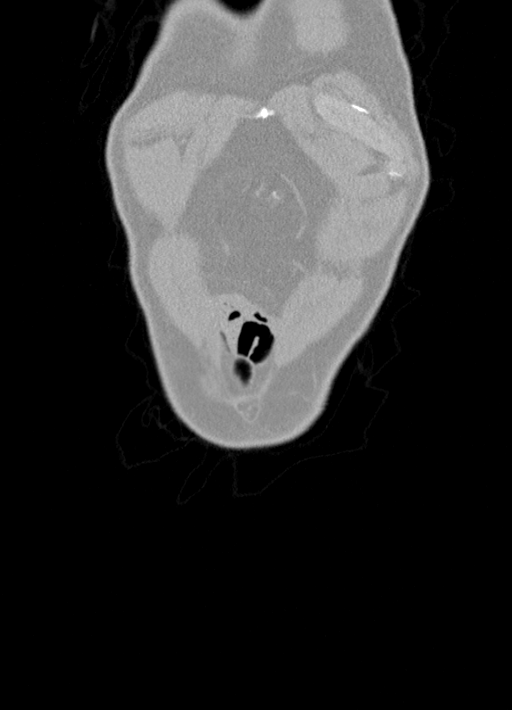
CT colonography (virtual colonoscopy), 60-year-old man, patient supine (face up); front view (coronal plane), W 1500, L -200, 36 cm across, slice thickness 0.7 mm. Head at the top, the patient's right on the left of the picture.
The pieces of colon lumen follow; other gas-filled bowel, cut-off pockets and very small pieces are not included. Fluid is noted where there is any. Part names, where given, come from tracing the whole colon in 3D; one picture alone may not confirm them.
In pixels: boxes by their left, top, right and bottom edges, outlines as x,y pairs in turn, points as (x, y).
The open lumen of the colon shows in one place.
1. Colonic loop, near the midline: (l=237, t=362, r=248, b=378); 0.6 cm wide.